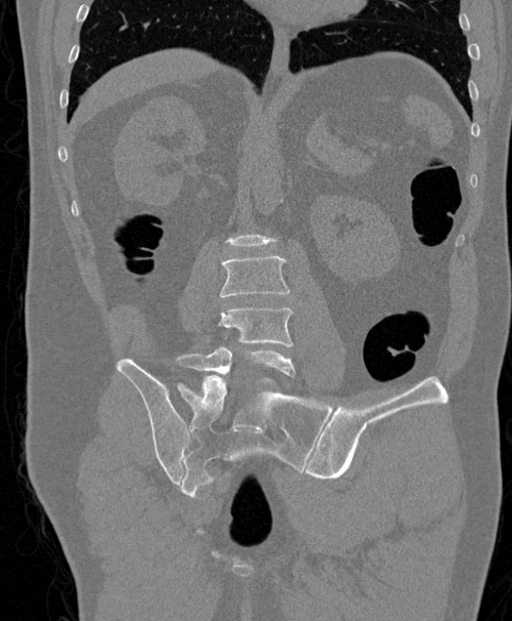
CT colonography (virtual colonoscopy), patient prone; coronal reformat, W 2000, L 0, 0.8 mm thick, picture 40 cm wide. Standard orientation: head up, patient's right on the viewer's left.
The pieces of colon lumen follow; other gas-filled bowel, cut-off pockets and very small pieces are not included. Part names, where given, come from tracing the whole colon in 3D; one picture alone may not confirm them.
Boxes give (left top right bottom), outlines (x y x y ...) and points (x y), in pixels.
The open lumen of the colon shows in 4 places.
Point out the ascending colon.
On the patient's right, outline (143 215 158 218 160 223 149 222 153 226 159 227 162 233 154 248 137 247 140 250 152 253 150 256 135 255 131 258 136 261 152 260 153 264 150 271 140 274 129 269 128 258 124 253 125 248 116 238 122 227 125 227 130 220), 2.3 cm wide, filled with gas.
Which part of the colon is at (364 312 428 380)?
Descending colon near the sigmoid colon, 2.5 cm wide, filled with gas.
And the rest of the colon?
Rectum near the sigmoid colon, near the midline, (230 478 271 545), 2.9 cm wide, gas only.
Descending colon, on the patient's left, (411 167 460 245), 3.5 cm wide, filled with gas.